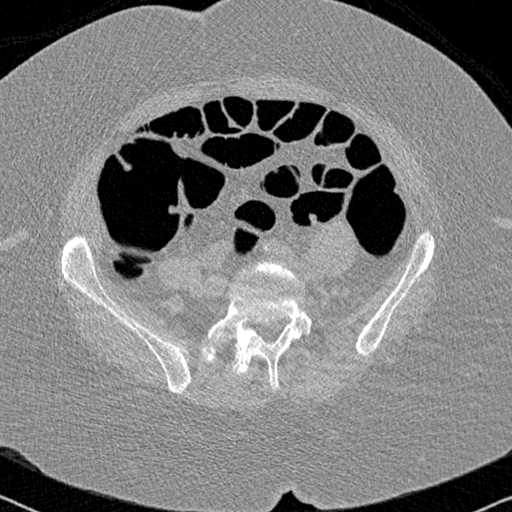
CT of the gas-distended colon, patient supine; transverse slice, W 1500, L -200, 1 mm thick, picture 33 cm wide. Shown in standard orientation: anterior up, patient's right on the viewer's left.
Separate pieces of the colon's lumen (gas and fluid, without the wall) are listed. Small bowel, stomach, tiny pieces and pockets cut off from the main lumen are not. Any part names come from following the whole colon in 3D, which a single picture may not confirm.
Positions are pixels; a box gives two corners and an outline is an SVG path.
Height: about 2 cm below the top of the iliac crests. Colon lumen: 5 pieces.
Colon, on the patient's right, at outline M138 139L167 143L181 159L199 162L223 177L216 197L204 207L189 203L182 176L178 178L176 204L167 206L170 215H178L177 227L172 237L155 250L113 238L98 195L107 159L113 155L125 172L130 171L133 166L120 151L124 145L136 144Z: 4.2 cm wide, gas-filled, no fluid. Colon, on the patient's right, at x1=114 y1=256 x2=145 y2=277: 0.7 cm wide, filled with gas. Colon, near the midline, at x1=235 y1=201 x2=274 y2=230: 1.5 cm wide, gas only. Colon, near the midline, at x1=235 y1=229 x2=257 y2=252: 1.1 cm wide, no fluid. Colon, on the patient's left, at x1=346 y1=165 x2=404 y2=254: 3.5 cm wide, gas only.
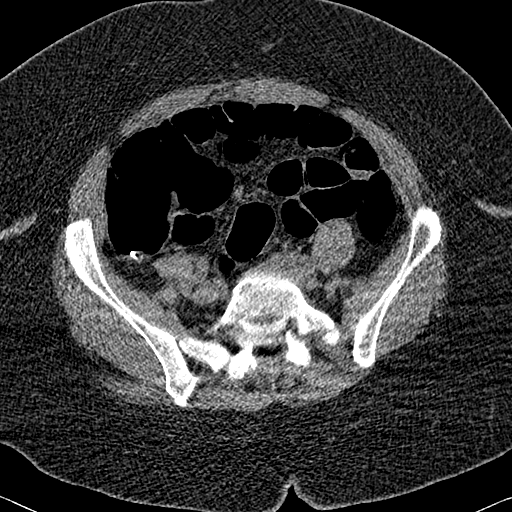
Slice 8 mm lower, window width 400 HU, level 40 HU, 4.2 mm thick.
Colon lumen: 4 pieces.
Colon, on the patient's right, at outline M164 127L172 128L193 154L209 160L218 172L226 171L231 186L220 203L198 212L182 206L177 190L170 189L164 214L166 232L157 249L120 251L110 234L107 202L110 178L114 182L121 178L113 161L126 142L148 129H154L155 141L163 144L166 139L160 129Z: 3.8 cm wide, no fluid. Colon, on the patient's right, at x1=174 y1=216 x2=211 y2=242: 1.5 cm wide, a trace of fluid. Colon, near the midline, at x1=227 y1=204 x2=273 y2=257: 2.3 cm wide, gas only. Colon, on the patient's left, at outline M379 173L383 174L388 181L387 188L392 203L388 209L387 216L385 214L383 220L380 218V221L376 223L378 228L376 232L369 233L362 224V217L363 212L368 207L371 196V178Z: 1.4 cm wide, no fluid.
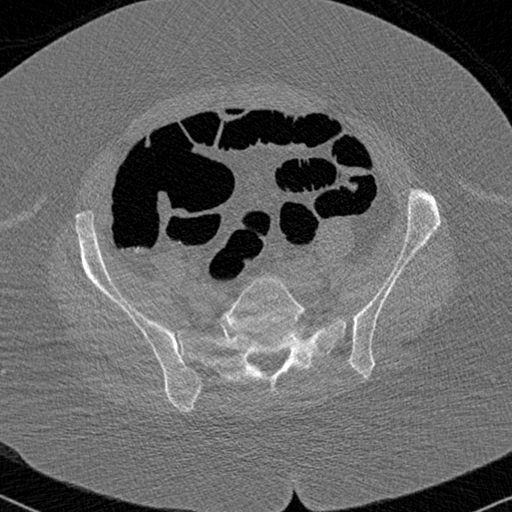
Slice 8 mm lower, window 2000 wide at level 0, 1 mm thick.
Colon lumen: 4 pieces.
Colon, on the patient's right, at outline M173 123L192 144L191 153L220 163L231 172V193L215 206L189 211L182 206L172 207L168 192L160 189L156 192L158 227L153 244L124 247L118 242V247L112 229V195L119 168L143 138V146L149 148L151 134Z: 3.5 cm wide, filled with gas. Colon, on the patient's right, at outline M209 215L219 216L218 226L215 233L203 242L193 244L168 234L170 232L168 229L178 224L187 227L191 226L193 229L194 225L197 226L199 224L197 222L195 223L200 217L203 218L204 216Z: 1.2 cm wide, almost all gas. Colon, near the midline, at outline M250 229L261 241L262 246L258 253L252 257H244L241 260L243 266L235 276L220 278L217 275L214 277L210 272V264L217 253L226 247L235 231Z: 1.8 cm wide, gas-filled, no fluid. Colon, near the midline, at x1=243 y1=212 x2=269 y2=234: 1.1 cm wide, gas-filled, no fluid.